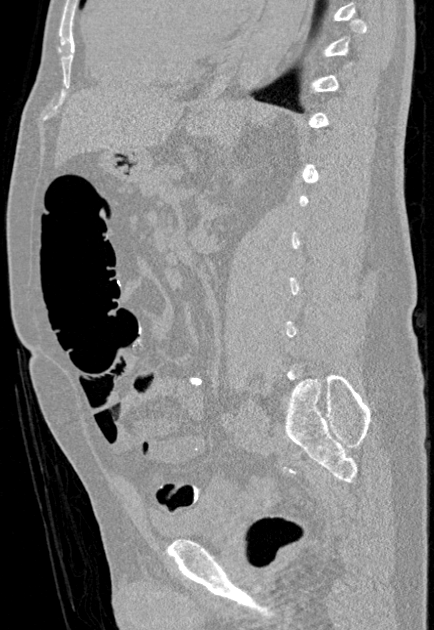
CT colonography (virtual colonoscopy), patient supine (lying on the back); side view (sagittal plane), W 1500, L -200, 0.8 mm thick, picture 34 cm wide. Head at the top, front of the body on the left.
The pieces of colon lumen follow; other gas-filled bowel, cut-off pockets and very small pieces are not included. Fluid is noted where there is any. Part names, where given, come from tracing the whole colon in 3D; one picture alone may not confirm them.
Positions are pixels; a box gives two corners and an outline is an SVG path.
The plane lies 3 cm left of the midline. Colon lumen: 3 pieces.
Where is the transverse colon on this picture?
Outline M65 175L89 182L108 206L109 215L102 206L98 216L106 227L101 233L102 240L108 241L115 257L114 265L105 266L114 270L108 280H115L119 295L111 298L117 305L106 315L116 317L123 308L137 323L138 335L118 347L111 364L100 372H86L74 364L69 353L73 348L64 349L57 335L61 330L52 328L42 288V215L50 213L45 195L50 184Z, 5.2 cm wide, gas-filled; some tagged residue lies along the wall.
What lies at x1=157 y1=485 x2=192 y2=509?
Sigmoid colon, 1.3 cm wide, gas, with bright residue at its wall.
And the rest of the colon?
Rectum, x1=247 y1=518 x2=301 y2=565, 2.6 cm wide.